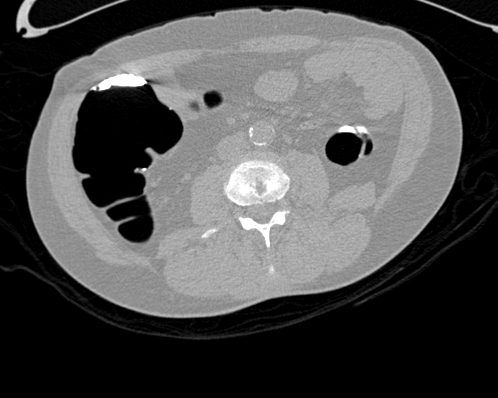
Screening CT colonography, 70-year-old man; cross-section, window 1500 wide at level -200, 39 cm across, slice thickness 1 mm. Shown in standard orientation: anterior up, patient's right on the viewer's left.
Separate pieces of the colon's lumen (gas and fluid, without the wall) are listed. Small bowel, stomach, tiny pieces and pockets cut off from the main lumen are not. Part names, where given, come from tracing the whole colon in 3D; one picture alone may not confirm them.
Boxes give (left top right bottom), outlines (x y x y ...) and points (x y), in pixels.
Patient prone (face down): fluid settles along the front wall.
Level: about 1 cm above the top of the iliac crests. Colon lumen: 4 pieces.
Cecum near the ascending colon, on the patient's right, at outline (120 74 142 77 156 99 176 114 182 130 177 141 161 153 150 146 144 148 151 159 149 164 133 169 144 179 140 194 98 206 82 183 91 175 78 170 74 163 78 112 94 87): 6.2 cm wide, 5% of it is fluid, contrast-tagged, about 2200 HU, up to 14 mm deep, fluid at (92 74 145 91). Ascending colon, on the patient's right, at outline (142 196 149 210 148 215 152 221 152 228 148 237 144 240 134 241 126 238 119 231 119 226 135 219 137 216 129 215 115 220 107 211 117 205): 1.8 cm wide, gas-filled, no fluid. Transverse colon, on the patient's right, at (205 92 220 106): 0.9 cm wide, no fluid. Descending colon, on the patient's left, at (326 126 367 164): 2.4 cm wide, about 20% fluid, tagged bright, near 740 HU, up to 9 mm deep, fluid at (336 126 367 136).